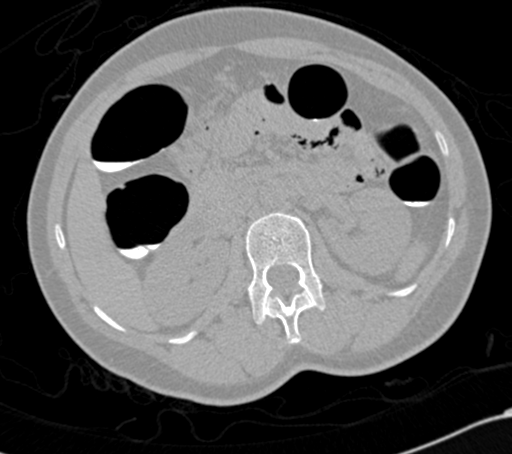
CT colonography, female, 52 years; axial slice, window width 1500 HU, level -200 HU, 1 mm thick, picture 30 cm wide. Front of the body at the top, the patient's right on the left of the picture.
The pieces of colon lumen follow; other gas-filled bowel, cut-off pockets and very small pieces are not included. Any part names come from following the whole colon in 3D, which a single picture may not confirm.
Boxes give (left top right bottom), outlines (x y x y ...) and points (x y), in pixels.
Position: supine (lying on the back), as the fluid layers on the posterior side.
The slice lies about 9 cm above the top of the iliac crests. Colon lumen: 5 pieces.
1. Loop of colon, on the patient's right: (92 85 186 171); 3.8 cm wide; fluid fills about 5%, tagged bright, near 1020 HU, up to 8 mm deep, fluid at (93 159 139 171).
2. Loop of colon, on the patient's right: (106 175 187 258); 3.7 cm wide; about 10% fluid, tagged bright, near 850 HU, up to 10 mm deep, fluid at (118 242 161 258).
3. Loop of colon, near the midline: (289 65 346 117); 3.1 cm wide; gas only.
4. Loop of colon, on the patient's left: (380 127 417 159); 1.7 cm wide; gas-filled, no fluid.
5. Loop of colon, on the patient's left: (390 156 439 206); 2.5 cm wide; about 10% fluid, tagged bright, near 710 HU, up to 4 mm deep, fluid at (402 200 429 206).